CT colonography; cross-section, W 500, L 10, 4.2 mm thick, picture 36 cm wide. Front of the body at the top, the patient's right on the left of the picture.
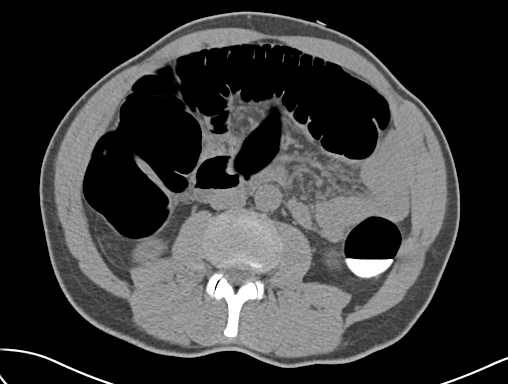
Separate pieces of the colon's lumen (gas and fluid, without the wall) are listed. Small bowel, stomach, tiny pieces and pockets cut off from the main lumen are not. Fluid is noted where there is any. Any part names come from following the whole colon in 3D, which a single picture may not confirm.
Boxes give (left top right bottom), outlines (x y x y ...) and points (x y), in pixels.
Patient supine (face up): fluid settles along the posterior wall.
Height: about 5 cm above the iliac crests. 4 separate pieces of colon lumen.
1. Cecum near the ascending colon, on the patient's right: outline (131 95 180 101 182 112 192 117 200 133 199 151 190 170 170 170 186 182 179 190 168 186 136 149 126 148 135 166 166 199 155 214 125 225 133 228 166 214 156 228 139 236 125 234 125 226 111 221 92 205 84 189 90 163 94 159 104 160 109 153 108 143 95 148 104 136 119 133 121 109); 4.2 cm wide.
2. Cecum, on the patient's right: (134 76 172 92); 1.1 cm wide.
3. Transverse colon, across the midline: outline (244 46 251 49 252 62 257 50 265 62 276 50 282 66 286 55 290 62 297 56 299 69 307 56 311 69 319 59 324 69 327 63 338 66 373 90 385 101 388 119 380 127 378 118 370 117 376 133 372 150 350 157 327 149 325 134 316 137 309 128 311 114 300 121 299 103 289 108 284 87 279 94 274 89 246 98 240 86 233 90 224 82 227 93 216 91 223 100 217 111 205 112 191 102 178 74 180 63 200 56 205 69 210 52 224 51 228 61 233 48); 4.4 cm wide.
4. Descending colon, on the patient's left: (346 218 399 276); 3.4 cm wide; 30% of it is fluid, tagged bright, near 620 HU, up to 15 mm deep, fluid at (347 256 392 276).